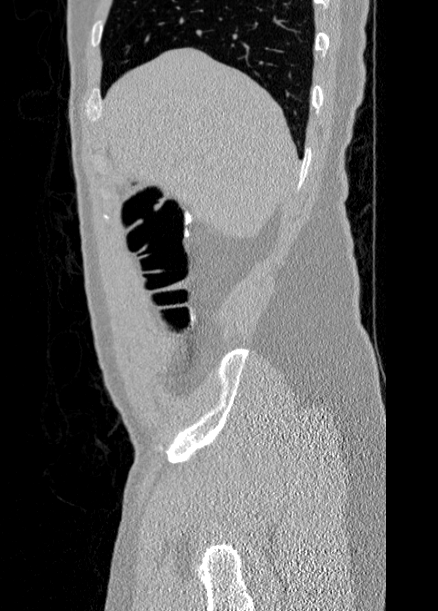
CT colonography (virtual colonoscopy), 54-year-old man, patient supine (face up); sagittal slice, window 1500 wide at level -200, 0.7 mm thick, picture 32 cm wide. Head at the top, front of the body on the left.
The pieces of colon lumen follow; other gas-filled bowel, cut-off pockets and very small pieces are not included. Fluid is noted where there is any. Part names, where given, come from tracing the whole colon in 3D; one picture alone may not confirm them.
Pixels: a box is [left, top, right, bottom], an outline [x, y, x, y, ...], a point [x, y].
The plane lies 11 cm right of the midline. The open lumen of the colon shows in 3 places.
| Part | Place | Width | Content |
| --- | --- | --- | --- |
| ascending colon near the hepatic flexure | outline [155, 187, 161, 196, 152, 206, 154, 211, 165, 201, 174, 200, 181, 213, 191, 217, 187, 223, 181, 220, 181, 245, 186, 254, 187, 273, 178, 281, 147, 288, 148, 279, 143, 275, 159, 274, 165, 269, 142, 268, 140, 260, 151, 254, 138, 254, 144, 252, 148, 244, 131, 251, 127, 236, 144, 219, 140, 217, 126, 225, 122, 210, 131, 197] | 2.9 cm | a little fluid, contrast-tagged, about 760 HU, up to 6 mm deep, fluid at [183, 213, 191, 223] |
| ascending colon | [153, 289, 187, 304] | 1.0 cm | gas |
| cecum-ascending junction | outline [182, 307, 187, 308, 188, 318, 191, 318, 189, 319, 186, 326, 180, 328, 179, 330, 178, 327, 177, 331, 166, 320, 163, 316, 164, 314, 161, 311, 170, 308] | 1.4 cm | gas |